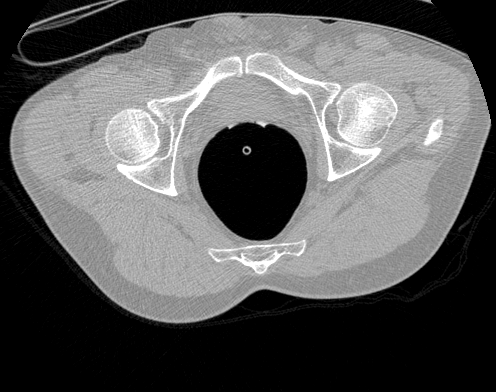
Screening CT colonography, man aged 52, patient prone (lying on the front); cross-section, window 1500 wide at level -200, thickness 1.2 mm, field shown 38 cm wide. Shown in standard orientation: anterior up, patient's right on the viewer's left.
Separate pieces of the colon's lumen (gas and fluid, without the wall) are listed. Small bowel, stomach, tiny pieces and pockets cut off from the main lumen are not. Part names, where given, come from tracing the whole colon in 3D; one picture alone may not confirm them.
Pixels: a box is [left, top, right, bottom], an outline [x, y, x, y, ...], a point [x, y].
Level: about 12 cm below the top of the iliac crests. The open lumen of the colon shows in one place.
1. Rectum, across the midline: [198, 123, 306, 239]; 7.8 cm wide; gas, with bright residue at its wall.
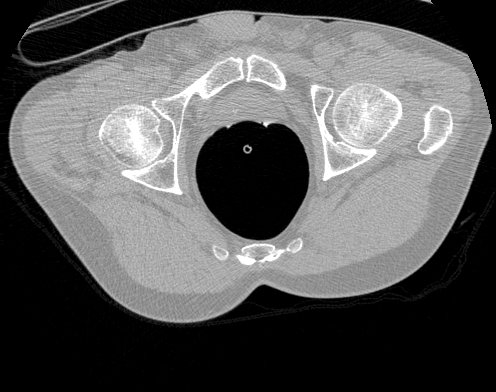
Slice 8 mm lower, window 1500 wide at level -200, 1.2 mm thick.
One piece of colon lumen.
1. Rectum, across the midline: [196, 121, 308, 239]; 8.0 cm wide; gas-filled; some tagged residue lies along the wall.
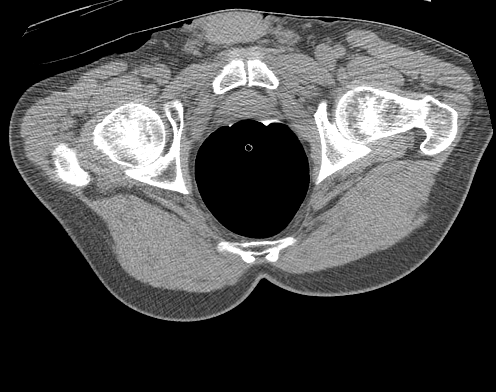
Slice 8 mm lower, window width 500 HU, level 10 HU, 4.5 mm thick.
Colon lumen: one piece.
1. Rectum, across the midline: [196, 121, 308, 236]; 8.0 cm wide; gas, with bright residue at its wall.